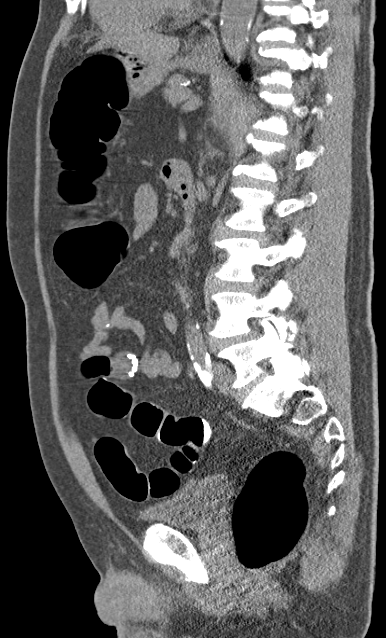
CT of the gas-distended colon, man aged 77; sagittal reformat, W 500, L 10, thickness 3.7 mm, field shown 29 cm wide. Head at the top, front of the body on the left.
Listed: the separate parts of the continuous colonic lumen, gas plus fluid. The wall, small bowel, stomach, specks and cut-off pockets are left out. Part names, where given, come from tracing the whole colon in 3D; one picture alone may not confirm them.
Positions are pixels; a box gives two corners and an outline is an SVG path.
Patient supine (face up): fluid settles along the posterior wall.
The plane lies 2 cm left of the midline. Colon lumen: 9 pieces.
1. Loop of colon: outline M98 56L113 59L120 66L126 101L120 107L108 100L105 103L117 115L118 124L109 138H96L102 145L98 154L103 162L88 182L91 194L76 202L61 192L62 175L81 170L64 165L76 159L65 160L60 154L64 149L53 142L52 116L68 75L86 60Z; 4.0 cm wide; gas-filled, no fluid.
2. Loop of colon: x1=54 y1=224 x2=126 y2=286; 3.9 cm wide; gas-filled, no fluid.
3. Loop of colon: x1=89 y1=379 x2=130 y2=417; 2.3 cm wide; gas only.
4. Loop of colon: outline M103 439H111L119 443L122 447L123 456L132 464L134 473L144 476L146 492L143 499H133L121 493L106 474L95 453L96 445Z; 2.0 cm wide; filled with gas.
5. Loop of colon: x1=132 y1=403 x2=161 y2=434; 2.0 cm wide; gas-filled, no fluid.
6. Loop of colon: x1=150 y1=469 x2=178 y2=496; 1.9 cm wide; gas only.
7. Loop of colon: x1=161 y1=417 x2=210 y2=444; 1.6 cm wide; 15% of it is fluid, tagged (540 HU), up to 7 mm deep, fluid at x1=201 y1=420 x2=210 y2=442.
8. Loop of colon: x1=172 y1=454 x2=190 y2=471; 1.0 cm wide; filled with gas.
9. Loop of colon: x1=233 y1=454 x2=306 y2=567; 5.2 cm wide; gas only.